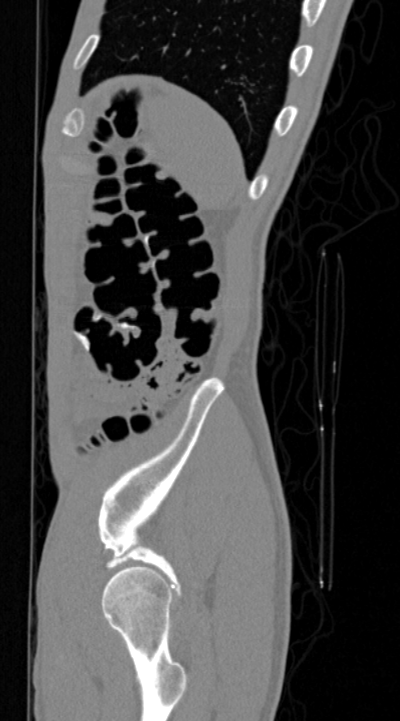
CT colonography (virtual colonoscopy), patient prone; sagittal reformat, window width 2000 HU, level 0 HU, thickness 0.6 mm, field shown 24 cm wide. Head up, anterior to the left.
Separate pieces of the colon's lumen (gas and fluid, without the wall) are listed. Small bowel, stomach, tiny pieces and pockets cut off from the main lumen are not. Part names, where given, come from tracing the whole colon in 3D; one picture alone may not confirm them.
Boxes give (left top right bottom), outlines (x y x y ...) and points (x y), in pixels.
The plane lies 10 cm left of the midline. Colon lumen: 10 pieces.
1. Transverse colon: outline (122 214 132 218 136 232 121 243 143 246 148 258 137 263 138 273 151 271 151 309 160 323 155 355 148 364 135 359 138 372 126 380 113 376 108 361 105 369 98 367 78 338 90 329 75 328 77 314 89 308 91 322 108 322 108 336 118 332 123 347 130 342 120 319 136 319 138 310 128 305 112 315 101 309 94 291 115 276 93 282 85 273 86 254 102 245 88 232 110 227); 2.1 cm wide; 5% of it is fluid, about 140 HU, up to 12 mm deep, fluid at (122 322 141 334) and (78 335 90 350).
2. Transverse colon near the left colic (splenic) flexure: (95 179 118 197); 0.9 cm wide; gas only.
3. Transverse colon near the left colic (splenic) flexure: (95 199 121 213); 0.8 cm wide; gas-filled, no fluid.
4. Left colic (splenic) flexure: (96 119 111 140); 0.8 cm wide; gas-filled, no fluid.
5. Transverse colon near the left colic (splenic) flexure: (99 156 115 174); 0.9 cm wide; filled with gas.
6. Junction of the sigmoid and descending colon: (102 417 127 440); 1.3 cm wide; gas-filled, no fluid.
7. Descending colon running into the left colic (splenic) flexure: outline (131 93 135 94 134 110 136 112 136 125 130 136 121 136 114 123 117 111 112 110 108 116 106 111 112 106 117 96 118 98 122 99 124 97 123 94 128 95); 1.3 cm wide; gas-filled, no fluid.
8. Descending colon: outline (148 164 156 168 156 180 179 186 175 198 184 193 195 203 193 212 177 218 195 216 202 231 186 243 205 241 211 252 211 264 192 272 193 278 211 272 218 279 210 307 194 307 189 314 192 322 211 325 200 355 184 350 189 338 175 335 179 310 162 301 171 280 159 277 156 263 170 250 152 255 139 225 147 211 130 209 126 201 128 189 144 184 126 182 126 169); 2.4 cm wide; under 5% fluid, fluid at (144 231 157 244).
9. Descending colon near the left colic (splenic) flexure: (126 149 142 163); 0.7 cm wide; no fluid.
10. Junction of the sigmoid and descending colon: (131 416 149 432); 0.9 cm wide; gas-filled, no fluid.